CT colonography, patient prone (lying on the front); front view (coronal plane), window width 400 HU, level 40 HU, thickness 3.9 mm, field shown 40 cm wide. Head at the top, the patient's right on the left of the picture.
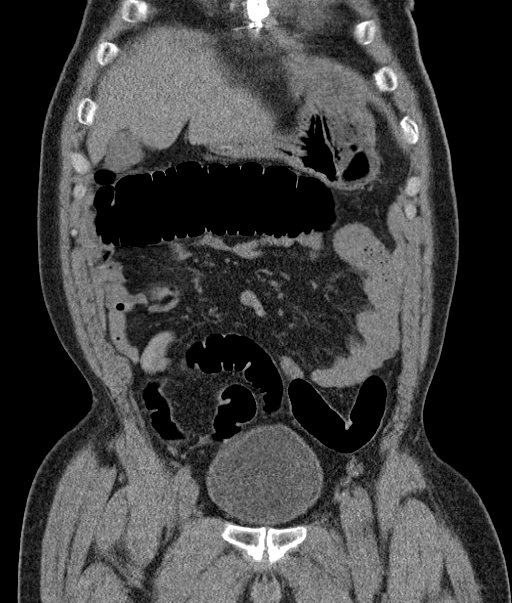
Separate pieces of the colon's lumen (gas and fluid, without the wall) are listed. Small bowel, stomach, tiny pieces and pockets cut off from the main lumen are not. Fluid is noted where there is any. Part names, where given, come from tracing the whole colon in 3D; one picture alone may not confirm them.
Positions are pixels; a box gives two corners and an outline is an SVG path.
Colon lumen: 6 pieces.
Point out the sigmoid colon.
On the patient's right, outline M149 390L156 393L163 403V406L166 410L167 418L172 426V430L168 434L163 433L158 428L155 427L153 415L158 413L162 409V407L149 406L146 397V394Z, 1.1 cm wide; near the midline, outline M215 335H219L223 340L228 336L244 338L268 357L280 384L276 401L268 400L266 398L269 391L262 390V386H255V382L247 378L246 372L253 364L251 359L246 360L240 369H236L237 363L233 360L230 369H226L223 359L218 361L219 369L215 371L205 370L200 366L193 356V350L199 345L205 350L207 340Z, 1.9 cm wide; near the midline, outline M233 387H241L250 394L254 404V411L248 419L243 421L239 419L235 420L233 426L237 429L230 434L224 435L217 430L215 423L220 415L221 408L231 404L232 396L229 394L223 397V394Z, 1.9 cm wide; on the patient's left, outline M372 380L380 382L384 390L382 413L369 438L353 449L342 450L324 442L295 416L289 389L293 382L301 381L309 385L338 417L346 433L354 425L351 415L361 391Z, 2.4 cm wide.
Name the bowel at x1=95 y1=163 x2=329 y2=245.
Transverse colon, 4.6 cm wide.
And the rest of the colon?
Transverse colon, on the patient's right, x1=97 y1=173 x2=109 y2=180, 0.6 cm wide.